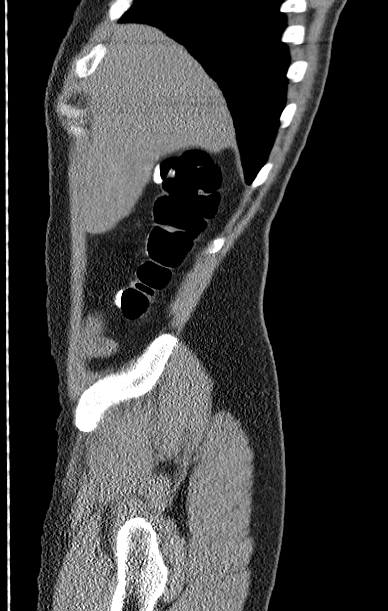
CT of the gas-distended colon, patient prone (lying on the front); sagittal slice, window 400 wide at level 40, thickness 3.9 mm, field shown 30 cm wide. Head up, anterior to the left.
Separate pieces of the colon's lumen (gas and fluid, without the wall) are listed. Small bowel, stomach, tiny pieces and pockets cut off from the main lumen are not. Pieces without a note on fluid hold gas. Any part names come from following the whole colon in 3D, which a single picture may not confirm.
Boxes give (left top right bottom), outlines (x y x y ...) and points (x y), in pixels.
The plane lies 12 cm right of the midline. 4 separate pieces of colon lumen.
| Part | Place | Width | Content |
| --- | --- | --- | --- |
| colonic loop | (116 290 146 316) | 1.8 cm | 15% of it is fluid, tagged bright, near 640 HU, up to 6 mm deep, fluid at (116 292 123 309) |
| colonic loop | (138 262 168 287) | 1.6 cm | gas |
| colonic loop | outline (156 228 177 236 182 235 178 232 194 235 185 237 190 245 175 265 167 265 150 255 148 245 150 236) | 2.3 cm | gas |
| colonic loop | (154 154 219 230) | 2.7 cm | under 5% fluid, contrast-tagged, about 820 HU, up to 6 mm deep, fluid at (155 164 162 182) |